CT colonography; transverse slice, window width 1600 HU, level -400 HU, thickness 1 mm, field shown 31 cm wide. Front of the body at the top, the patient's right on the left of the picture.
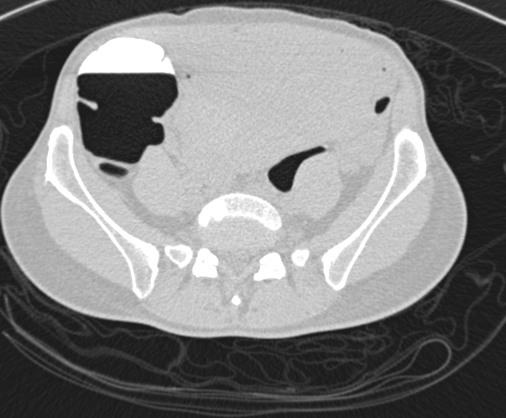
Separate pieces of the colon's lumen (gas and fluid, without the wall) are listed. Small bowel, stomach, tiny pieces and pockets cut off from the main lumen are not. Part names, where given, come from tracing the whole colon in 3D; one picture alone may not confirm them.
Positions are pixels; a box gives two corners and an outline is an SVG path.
Position: prone, as the fluid layers on the anterior side.
The slice lies about 2 cm below the iliac crests. The open lumen of the colon shows in 3 places.
1. Loop of colon, on the patient's right: x1=78 y1=38 x2=176 y2=162; 5.0 cm wide; fluid fills about 30%, tagged bright, near 1070 HU, up to 23 mm deep, fluid at x1=80 y1=38 x2=173 y2=75.
2. Loop of colon, on the patient's right: x1=101 y1=164 x2=124 y2=174; 0.5 cm wide; filled with gas.
3. Loop of colon, on the patient's left: outline M318 147H321L323 150L309 155L298 164L294 171L291 185L288 189L282 190L271 181L269 178V171L273 167L292 155L306 152Z; 1.4 cm wide; filled with gas.
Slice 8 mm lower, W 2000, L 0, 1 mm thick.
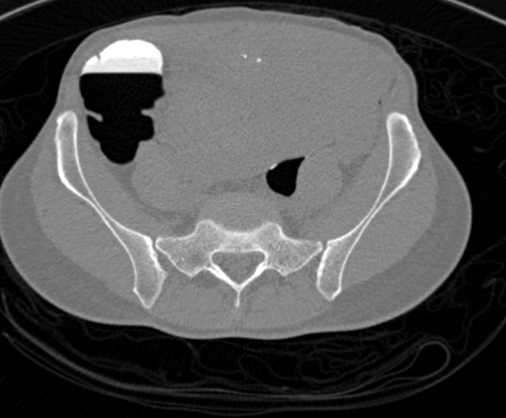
The open lumen of the colon shows in 2 places.
1. Loop of colon, on the patient's right: x1=80 y1=40 x2=162 y2=162; 4.3 cm wide; about 30% fluid, contrast-tagged, about 1050 HU, up to 22 mm deep, fluid at x1=82 y1=40 x2=161 y2=75.
2. Loop of colon, near the midline: outline M299 158H303L296 169L293 191L286 195L274 190L267 180L268 172L283 162Z; 1.6 cm wide; no fluid.
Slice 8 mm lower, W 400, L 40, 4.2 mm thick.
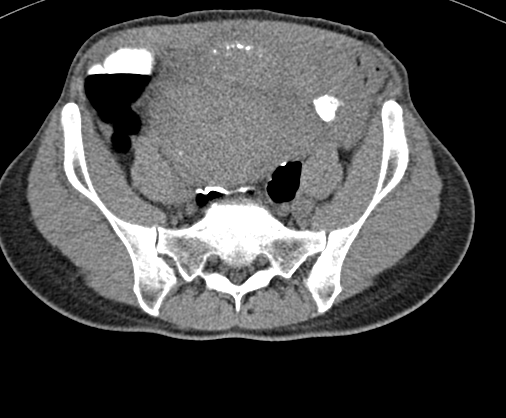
The open lumen of the colon shows in 2 places.
1. Loop of colon, on the patient's right: outline M120 52L143 54L147 66V72L137 90L125 100L123 113L131 118L132 123L125 127L118 115L104 113L88 90L91 72L103 67L110 58Z; 2.5 cm wide; about 35% fluid, tagged (870 HU), up to 16 mm deep, fluid at x1=91 y1=52 x2=147 y2=77.
2. Loop of colon, near the midline: x1=268 y1=163 x2=299 y2=199; 1.4 cm wide; no fluid.